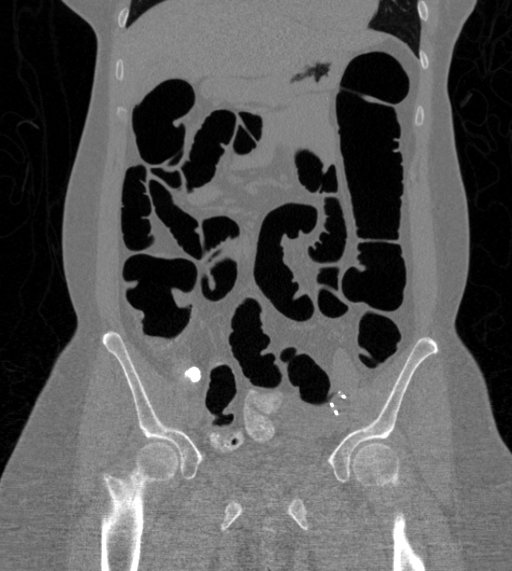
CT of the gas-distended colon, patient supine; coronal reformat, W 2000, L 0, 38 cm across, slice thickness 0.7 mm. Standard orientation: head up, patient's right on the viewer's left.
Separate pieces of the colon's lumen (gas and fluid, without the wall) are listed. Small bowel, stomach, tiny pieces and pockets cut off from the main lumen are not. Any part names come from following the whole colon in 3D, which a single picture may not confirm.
Positions are pixels; a box gives two corners and an outline is an SVG path.
8 separate pieces of colon lumen.
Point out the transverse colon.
Left colic (splenic) flexure running into the transverse colon, on the patient's left, x1=337 y1=52 x2=408 y2=238, 4.1 cm wide, filled with gas; on the patient's left, x1=342 y1=242 x2=404 y2=309, 3.2 cm wide, gas-filled, no fluid.
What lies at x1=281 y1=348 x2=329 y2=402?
Sigmoid colon, 2.2 cm wide, gas-filled, no fluid.
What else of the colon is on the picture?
Upper cecum or lowest ascending colon, on the patient's right, x1=124 y1=254 x2=196 y2=336, 2.7 cm wide, gas only.
Hepatic flexure, on the patient's right, x1=133 y1=80 x2=193 y2=164, 3.0 cm wide, no fluid.
Cecum, on the patient's right, x1=183 y1=367 x2=201 y2=381, 1.0 cm wide, filled with fluid, tagged (2060 HU).
Sigmoid colon, near the midline, outline M249 298L256 302L260 309L259 328L268 337V343L259 351V355L262 357L271 353L274 358L272 364L280 376L275 386L254 384L244 374L230 343V336L234 331L232 320L236 310Z, 2.4 cm wide, gas-filled, no fluid.
Junction of the sigmoid and descending colon, on the patient's left, x1=359 y1=314 x2=399 y2=366, 2.8 cm wide, gas-filled, no fluid.